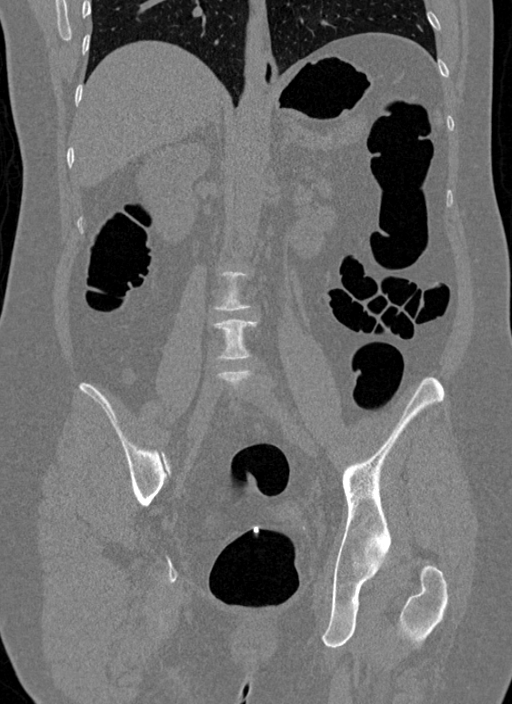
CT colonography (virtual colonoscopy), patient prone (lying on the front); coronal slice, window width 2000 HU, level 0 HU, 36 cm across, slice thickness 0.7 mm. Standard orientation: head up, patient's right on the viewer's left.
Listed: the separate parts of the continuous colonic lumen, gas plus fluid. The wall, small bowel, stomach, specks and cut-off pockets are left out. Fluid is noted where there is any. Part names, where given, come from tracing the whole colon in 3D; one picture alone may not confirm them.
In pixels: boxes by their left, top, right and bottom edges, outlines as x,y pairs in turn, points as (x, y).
Colon lumen: 6 pieces.
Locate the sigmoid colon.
Near the midline, (l=232, t=444, r=288, b=495), 2.5 cm wide.
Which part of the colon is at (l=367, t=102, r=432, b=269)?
Descending colon near the left colic (splenic) flexure, 3.5 cm wide.
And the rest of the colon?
Ascending colon near the cecum, on the patient's right, outline (118,213,144,231,144,245,149,250,146,254,150,257,147,272,137,274,141,283,133,286,128,280,128,289,117,297,121,299,120,304,103,311,92,307,86,297,88,291,107,294,88,284,89,267,98,235), 3.7 cm wide.
Ascending colon near the right colic (hepatic) flexure, on the patient's right, (l=125, t=205, r=150, b=225), 0.8 cm wide.
Rectum, near the midline, (l=210, t=530, r=298, b=605), 4.8 cm wide, gas, with bright residue at its wall.
Descending colon near the sigmoid colon, on the patient's left, (l=353, t=342, r=403, b=407), 2.9 cm wide.